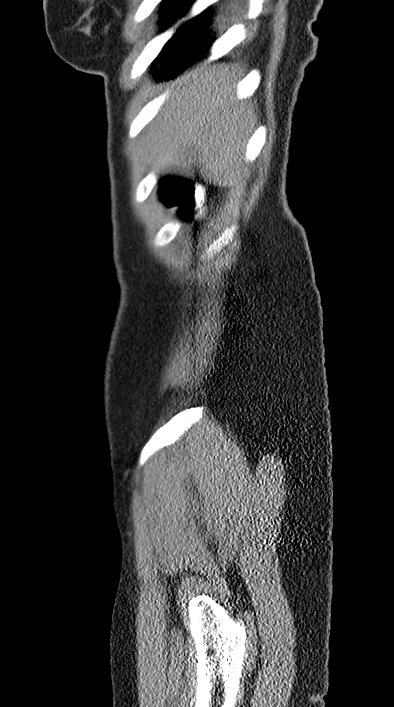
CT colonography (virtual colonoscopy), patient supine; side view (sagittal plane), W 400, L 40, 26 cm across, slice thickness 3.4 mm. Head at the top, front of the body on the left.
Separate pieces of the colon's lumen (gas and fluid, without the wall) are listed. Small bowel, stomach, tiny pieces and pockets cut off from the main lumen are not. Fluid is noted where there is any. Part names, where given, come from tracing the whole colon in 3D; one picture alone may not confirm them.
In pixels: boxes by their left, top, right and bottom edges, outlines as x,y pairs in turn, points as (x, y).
The plane lies 12 cm right of the midline. The open lumen of the colon shows in one place.
| Part | Place | Width |
| --- | --- | --- |
| ascending colon | (l=164, t=182, r=191, b=207) | 1.4 cm |